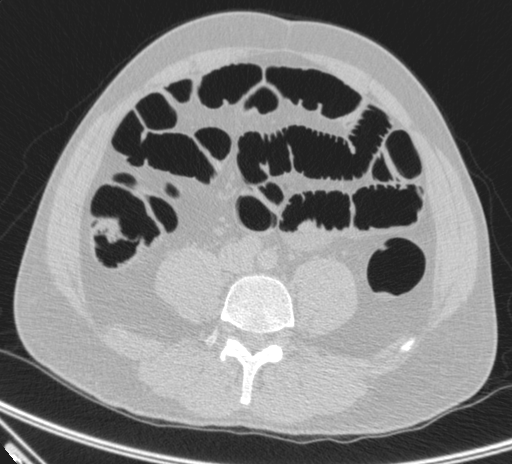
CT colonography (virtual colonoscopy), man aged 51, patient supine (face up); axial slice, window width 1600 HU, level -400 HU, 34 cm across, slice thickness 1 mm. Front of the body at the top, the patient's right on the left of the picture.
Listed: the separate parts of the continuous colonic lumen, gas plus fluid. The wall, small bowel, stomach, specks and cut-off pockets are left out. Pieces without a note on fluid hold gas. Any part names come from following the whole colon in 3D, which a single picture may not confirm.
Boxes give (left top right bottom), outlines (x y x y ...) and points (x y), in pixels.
The slice lies at the iliac crests. The open lumen of the colon shows in 5 places.
| Part | Side | Place | Width |
| --- | --- | --- | --- |
| ascending colon | on the patient's right | outline (103 186 116 187 126 191 142 203 145 214 158 231 148 243 142 235 138 234 134 238 129 238 123 233 120 218 117 215 93 213 92 202 98 190) | 1.9 cm |
| ascending colon | on the patient's right | outline (98 236 103 236 109 244 114 244 120 240 132 243 138 242 135 245 132 254 127 258 123 259 122 261 116 261 115 266 107 265 97 255 96 249 100 246 95 237) | 1.3 cm |
| ascending colon | on the patient's right | (116 174 133 182) | 0.5 cm |
| ascending colon near the cecum | on the patient's right | outline (151 197 162 200 172 209 175 215 176 223 175 226 170 230 167 230 164 224 156 215 150 202) | 1.1 cm |
| descending colon near the sigmoid colon | on the patient's left | (368 238 424 294) | 3.0 cm |